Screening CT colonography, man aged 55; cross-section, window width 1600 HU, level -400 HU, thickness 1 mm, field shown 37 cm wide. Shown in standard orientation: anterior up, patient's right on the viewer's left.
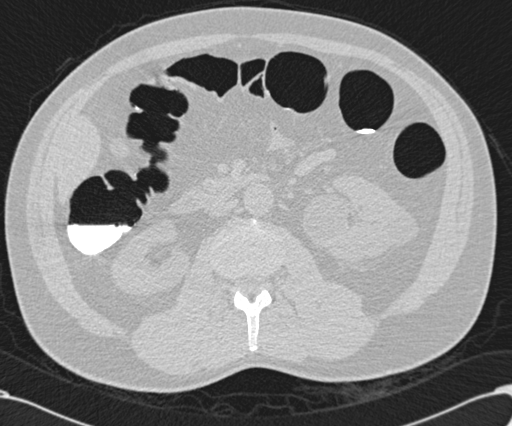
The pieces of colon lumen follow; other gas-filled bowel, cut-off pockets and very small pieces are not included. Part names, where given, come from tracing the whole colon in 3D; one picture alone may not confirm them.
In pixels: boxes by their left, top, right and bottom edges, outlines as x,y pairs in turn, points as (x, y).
Position: supine (face up), as the fluid layers on the back side.
Height: about 6 cm above the iliac crests. The open lumen of the colon shows in 4 places.
Stretch from the transverse colon to the ascending colon, on the patient's right, at outline (140,85,175,91,187,103,179,116,166,113,177,122,177,128,172,132,172,140,159,140,155,146,164,155,152,164,166,176,167,183,161,191,149,185,144,202,138,197,134,199,141,214,113,243,96,253,84,253,72,243,68,232,71,199,76,189,97,176,111,191,115,187,105,176,109,171,120,171,136,181,137,174,152,164,155,154,143,147,142,138,127,131,130,115,144,111,130,100,132,91): 4.0 cm wide, about 20% fluid, contrast-tagged, about 1030 HU, up to 24 mm deep, fluid at (l=68, t=222, r=130, b=254). Transverse colon, on the patient's left, at (l=266, t=52, r=326, b=112): 3.9 cm wide, gas only. Transverse colon, on the patient's left, at (l=339, t=71, r=392, b=133): 3.8 cm wide, under 5% fluid, contrast-tagged, about 1490 HU, up to 4 mm deep, fluid at (l=357, t=128, r=374, b=133). Descending colon, on the patient's left, at (l=394, t=123, r=444, b=177): 3.4 cm wide, filled with gas.
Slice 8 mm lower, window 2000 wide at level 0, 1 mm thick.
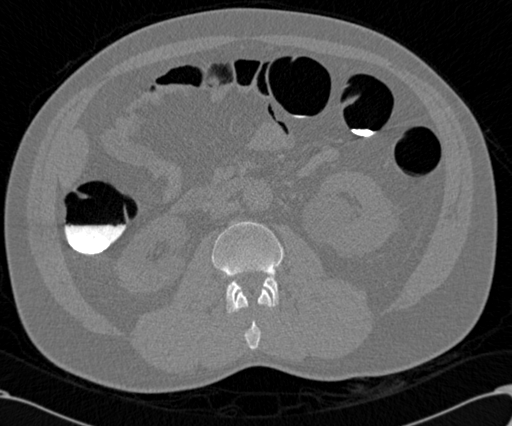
Colon lumen: 4 pieces.
Right colic (hepatic) flexure running into the ascending colon, on the patient's right, at (l=65, t=182, r=136, b=254): 3.7 cm wide, about 40% fluid, tagged (1600 HU), up to 24 mm deep, fluid at (l=66, t=222, r=122, b=254). Transverse colon, on the patient's left, at (l=269, t=57, r=330, b=115): 3.9 cm wide, filled with gas. Transverse colon, on the patient's left, at (l=342, t=75, r=392, b=136): 2.6 cm wide, fluid fills about 5%, tagged bright, near 2380 HU, up to 6 mm deep, fluid at (l=352, t=128, r=374, b=136). Descending colon, on the patient's left, at (l=395, t=127, r=440, b=173): 3.0 cm wide, gas only.
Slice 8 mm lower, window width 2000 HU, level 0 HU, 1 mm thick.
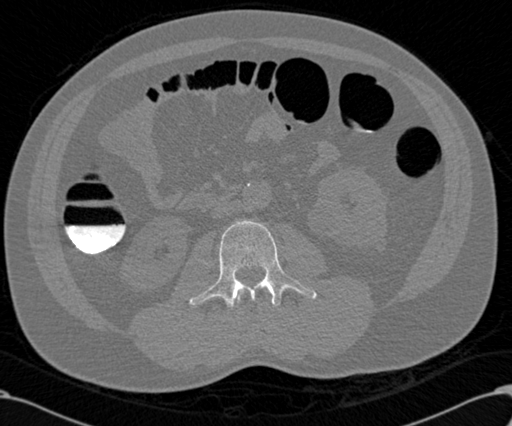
5 separate pieces of colon lumen.
Ascending colon near the right colic (hepatic) flexure, on the patient's right, at (l=64, t=206, r=123, b=253): 3.3 cm wide, about 60% fluid, tagged bright, near 1650 HU, up to 23 mm deep, fluid at (l=66, t=222, r=123, b=253). Cecum-ascending junction, on the patient's right, at (l=67, t=183, r=111, b=199): 1.1 cm wide, no fluid. Transverse colon, on the patient's left, at (l=276, t=58, r=328, b=122): 3.6 cm wide, gas only. Transverse colon, on the patient's left, at (l=340, t=73, r=392, b=132): 3.0 cm wide, a trace of fluid. Descending colon, on the patient's left, at (l=397, t=128, r=440, b=176): 2.9 cm wide, filled with gas.